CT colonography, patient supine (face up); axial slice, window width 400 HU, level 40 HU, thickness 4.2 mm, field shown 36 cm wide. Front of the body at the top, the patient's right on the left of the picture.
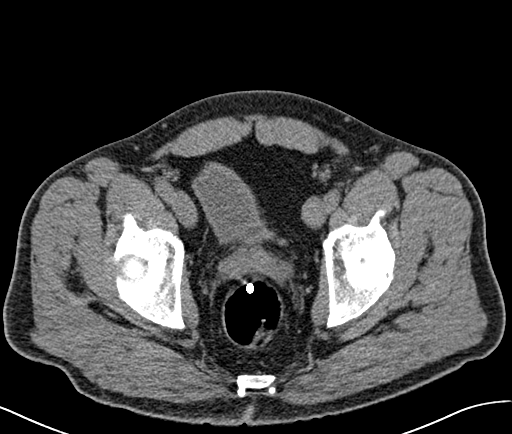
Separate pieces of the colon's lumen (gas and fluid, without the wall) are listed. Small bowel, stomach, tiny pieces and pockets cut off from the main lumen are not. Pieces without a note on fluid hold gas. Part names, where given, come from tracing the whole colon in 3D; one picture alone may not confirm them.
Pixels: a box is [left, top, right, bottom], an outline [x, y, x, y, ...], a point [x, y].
Level: about 13 cm below the top of the iliac crests. One piece of colon lumen.
1. Loop of colon, near the midline: outline [255, 285, 261, 286, 272, 296, 276, 312, 269, 317, 260, 316, 249, 339, 243, 342, 234, 338, 229, 332, 226, 315, 227, 305, 244, 287, 245, 295, 252, 295]; 2.3 cm wide; gas-filled; some tagged residue lies along the wall.
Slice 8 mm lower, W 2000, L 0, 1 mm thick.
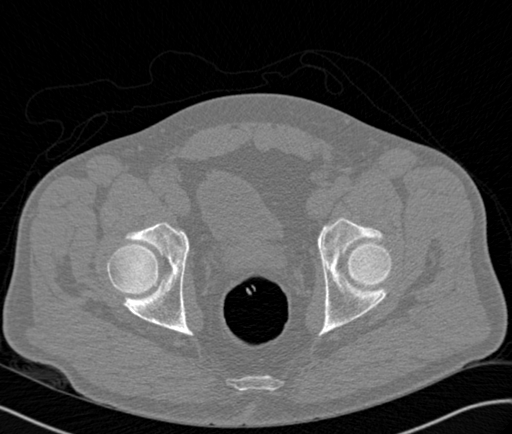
The open lumen of the colon shows in one place.
1. Rectum, near the midline: [224, 278, 287, 343]; 4.3 cm wide.
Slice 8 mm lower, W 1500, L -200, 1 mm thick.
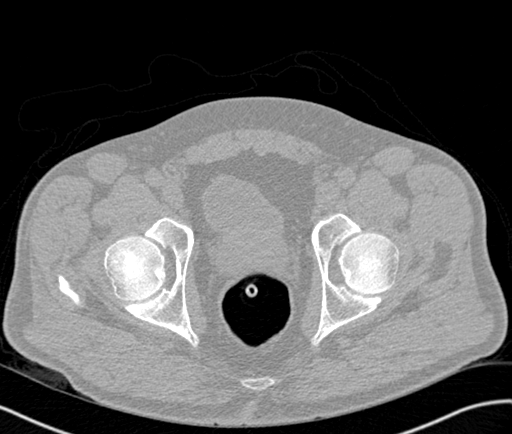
One piece of colon lumen.
1. Rectum, near the midline: [223, 275, 289, 345]; 4.4 cm wide.